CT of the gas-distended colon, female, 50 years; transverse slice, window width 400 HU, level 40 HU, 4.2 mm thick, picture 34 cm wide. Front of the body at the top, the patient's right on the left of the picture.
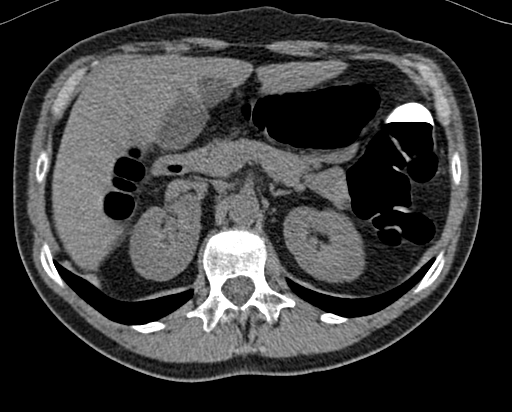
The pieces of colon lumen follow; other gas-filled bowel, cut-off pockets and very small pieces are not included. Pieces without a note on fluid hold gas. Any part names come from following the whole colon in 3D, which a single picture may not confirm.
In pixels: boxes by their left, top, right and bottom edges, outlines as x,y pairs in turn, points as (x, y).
Patient prone (face down): fluid settles along the anterior wall.
The slice lies about 11 cm above the top of the iliac crests. Colon lumen: 7 pieces.
1. Right colic (hepatic) flexure, on the patient's right: (l=108, t=194, r=132, b=216); 1.4 cm wide.
2. Right colic (hepatic) flexure, on the patient's right: (l=117, t=159, r=142, b=178); 1.1 cm wide.
3. Transverse colon, on the patient's left: (l=254, t=87, r=376, b=147); 3.7 cm wide.
4. Descending colon running into the left colic (splenic) flexure, on the patient's left: outline (381,135,402,159,400,165,392,162,390,168,404,176,408,184,408,203,395,202,389,210,428,221,432,233,424,241,408,236,396,221,384,221,376,226,374,220,383,215,380,210,367,217,354,210,348,172); 3.2 cm wide.
5. Descending colon near the left colic (splenic) flexure, on the patient's left: (l=381, t=232, r=398, b=243); 0.7 cm wide.
6. Left colic (splenic) flexure, on the patient's left: (l=388, t=104, r=432, b=153); 2.6 cm wide; 40% of it is fluid, tagged bright, near 1010 HU, up to 14 mm deep, fluid at (l=388, t=104, r=432, b=124).
7. Left colic (splenic) flexure, on the patient's left: (l=409, t=158, r=435, b=180); 1.3 cm wide.